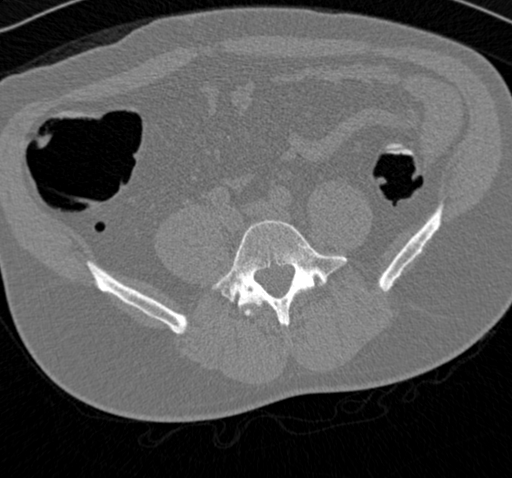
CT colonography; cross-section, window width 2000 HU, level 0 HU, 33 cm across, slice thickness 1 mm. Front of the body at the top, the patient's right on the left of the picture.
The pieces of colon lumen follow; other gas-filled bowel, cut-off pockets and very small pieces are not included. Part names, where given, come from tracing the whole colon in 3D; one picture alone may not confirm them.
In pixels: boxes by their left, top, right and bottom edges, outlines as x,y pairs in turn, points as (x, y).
Patient prone (face down): fluid settles along the front wall.
Height: about 1 cm below the iliac crests. Colon lumen: 2 pieces.
| Part | Side | Place | Width | Content |
| --- | --- | --- | --- | --- |
| cecum near the ascending colon | on the patient's right | (l=27, t=111, r=141, b=210) | 5.0 cm | 5% of it is fluid, about 120 HU, up to 6 mm deep, fluid at (l=49, t=111, r=95, b=120) |
| junction of the sigmoid and descending colon | on the patient's left | outline (395,144,410,151,414,168,410,179,413,182,420,176,422,182,408,196,399,197,394,204,394,201,388,198,381,188,387,183,387,179,383,175,375,175,374,171,381,156,387,154,387,147) | 2.0 cm | fluid fills about 15%, contrast-tagged, about 420 HU, up to 8 mm deep, fluid at (l=386, t=144, r=411, b=156) |